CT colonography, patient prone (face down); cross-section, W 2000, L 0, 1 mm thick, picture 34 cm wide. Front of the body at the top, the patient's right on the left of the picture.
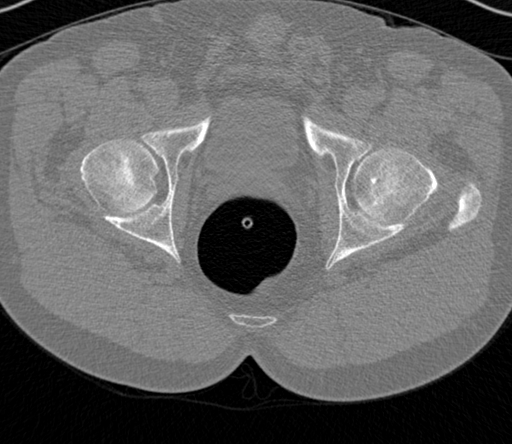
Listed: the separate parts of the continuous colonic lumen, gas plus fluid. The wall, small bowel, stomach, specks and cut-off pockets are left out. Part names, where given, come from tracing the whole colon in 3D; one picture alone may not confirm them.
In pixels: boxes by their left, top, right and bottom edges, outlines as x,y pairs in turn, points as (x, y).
Level: about 16 cm below the iliac crests. The open lumen of the colon shows in one place.
Rectum, near the midline, at (l=198, t=197, r=295, b=293): 5.6 cm wide, gas-filled, no fluid.